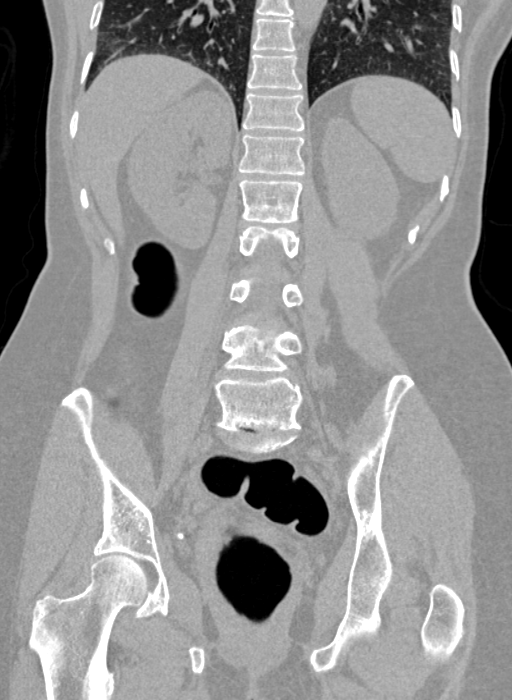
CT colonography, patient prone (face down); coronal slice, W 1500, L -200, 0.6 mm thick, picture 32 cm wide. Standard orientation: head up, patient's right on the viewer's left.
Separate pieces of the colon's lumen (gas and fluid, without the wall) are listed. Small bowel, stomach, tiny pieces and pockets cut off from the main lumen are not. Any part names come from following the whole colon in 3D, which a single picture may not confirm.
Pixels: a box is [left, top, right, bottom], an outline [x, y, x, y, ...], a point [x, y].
The open lumen of the colon shows in 3 places.
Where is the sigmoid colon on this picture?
Across the midline, outline [215, 457, 246, 463, 272, 459, 287, 462, 293, 470, 291, 480, 301, 477, 323, 499, 327, 511, 323, 529, 314, 534, 302, 533, 296, 529, 300, 521, 297, 517, 288, 522, 274, 521, 266, 515, 266, 506, 252, 506, 245, 498, 250, 487, 247, 474, 235, 494, 220, 496, 212, 492, 202, 470], 2.7 cm wide, gas-filled, no fluid.
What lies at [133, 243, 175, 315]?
Ascending colon near the right colic (hepatic) flexure, 2.3 cm wide, filled with gas.
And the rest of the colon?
Rectum, near the midline, [217, 537, 290, 618], 4.1 cm wide, gas only.